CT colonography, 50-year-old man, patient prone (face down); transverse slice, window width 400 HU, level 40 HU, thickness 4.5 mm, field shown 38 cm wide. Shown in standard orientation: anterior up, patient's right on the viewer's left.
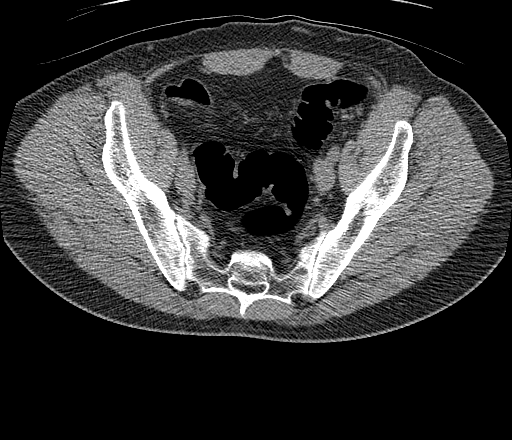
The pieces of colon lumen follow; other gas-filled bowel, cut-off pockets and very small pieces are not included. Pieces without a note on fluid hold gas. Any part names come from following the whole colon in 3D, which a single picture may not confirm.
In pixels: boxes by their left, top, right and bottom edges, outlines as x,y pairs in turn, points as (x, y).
The slice lies about 9 cm below the iliac crests. 4 separate pieces of colon lumen.
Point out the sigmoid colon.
On the patient's right, outline (187,80,194,82,203,89,207,97,206,100,202,100,195,97,188,97,185,94,175,94,170,91,171,87,175,89,181,88), 1.1 cm wide; across the midline, outline (210,143,222,148,221,157,229,155,233,162,230,174,234,180,240,177,240,164,252,153,262,151,266,156,290,157,302,169,305,183,298,210,294,211,289,202,277,197,273,181,267,186,262,184,260,192,241,205,219,206,206,194,209,185,202,180,196,159,197,150), 2.3 cm wide; on the patient's left, outline (337,81,355,85,362,90,362,94,345,104,339,96,335,99,335,104,328,96,323,97,322,104,331,117,323,121,329,124,330,128,324,137,318,138,319,145,314,146,303,141,296,132,298,128,295,119,302,122,304,118,299,109,302,104,308,106,311,103,309,99,303,97,305,90,312,86,328,86), 1.8 cm wide.
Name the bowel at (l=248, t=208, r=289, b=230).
Upper rectum or lowest sigmoid colon, 1.6 cm wide.